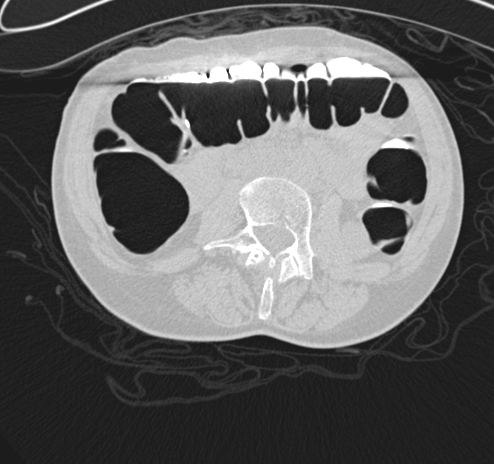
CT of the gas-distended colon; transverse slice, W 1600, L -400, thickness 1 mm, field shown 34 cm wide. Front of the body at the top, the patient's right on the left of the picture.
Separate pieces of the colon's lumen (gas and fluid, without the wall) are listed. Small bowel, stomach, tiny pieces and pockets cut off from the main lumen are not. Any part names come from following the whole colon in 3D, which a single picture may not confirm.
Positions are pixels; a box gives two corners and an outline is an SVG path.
The fluid lies against the front wall of the bowel, so the patient is prone (face down).
Level: about 3 cm above the top of the iliac crests. The open lumen of the colon shows in 7 places.
| Part | Side | Place | Width | Content |
| --- | --- | --- | --- | --- |
| cecum-ascending junction | on the patient's right | outline M104 130H109L114 133L117 137L115 140H122L124 144L112 147H104L96 150L94 147L95 138L99 132Z | 1.2 cm | gas-filled, no fluid |
| ascending colon | on the patient's right | x1=94 y1=147 x2=188 y2=253 | 5.2 cm | a little fluid, contrast-tagged, about 290 HU, up to 4 mm deep, fluid at x1=119 y1=147 x2=132 y2=152 |
| transverse colon | across the midline | outline M342 57L388 76L376 110L361 105L358 119L348 125L338 122L333 104L329 126L312 125L309 105L303 112L299 106L297 81L288 119L279 111L273 119L268 103L263 133L246 136L237 118L240 138L219 145H204L185 106L178 115L159 88L169 121L181 132L171 162L139 144L113 118L115 99L137 79L206 75L215 68L240 72L248 69L239 66L247 62L260 68L271 63L281 74L303 77L311 66Z | 3.9 cm | fluid fills about 20%, contrast-tagged, about 1190 HU, fluid at outline M342 57L382 70L388 80L338 78L327 80L326 83L324 79H310L291 83L280 81L279 84L265 80L258 84L256 79L239 78L231 83L216 82L207 89L205 86H192L190 89L189 86L183 88L179 83L136 80L190 72L206 75L215 68L229 70L234 67V70L240 72L248 69L239 66L247 62L260 68L271 63L281 74L286 72L294 77H303L311 66Z |
| descending colon | on the patient's left | x1=363 y1=208 x2=406 y2=242 | 2.1 cm | gas, with bright residue at its wall |
| transverse colon | on the patient's left | x1=367 y1=139 x2=426 y2=203 | 3.4 cm | 10% of it is fluid, contrast-tagged, about 1110 HU, up to 8 mm deep, fluid at x1=381 y1=139 x2=410 y2=149 |
| transverse colon | on the patient's left | x1=382 y1=84 x2=407 y2=116 | 1.4 cm | gas-filled, no fluid |
| descending colon | on the patient's left | x1=383 y1=240 x2=402 y2=253 | 0.7 cm | gas-filled, no fluid |
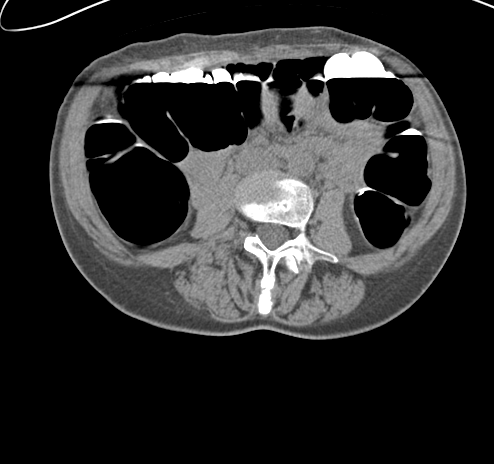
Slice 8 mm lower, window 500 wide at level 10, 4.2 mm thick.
6 separate pieces of colon lumen.
| Part | Side | Place | Width | Content |
| --- | --- | --- | --- | --- |
| ascending colon near the cecum | on the patient's right | x1=86 y1=124 x2=133 y2=156 | 1.9 cm | gas-filled; some tagged residue lies along the wall |
| ascending colon | on the patient's right | x1=90 y1=148 x2=187 y2=241 | 5.1 cm | no fluid |
| transverse colon | on the patient's right | x1=123 y1=68 x2=258 y2=160 | 4.4 cm | 15% of it is fluid, contrast-tagged, about 1600 HU, up to 14 mm deep, fluid at x1=136 y1=68 x2=250 y2=87 |
| transverse colon | on the patient's left | outline M340 53L349 56L366 53L376 58L386 72L408 89L411 104L407 113L391 120L381 119L376 115L378 104L374 102L368 115L359 117L356 113L358 102L352 97L349 99L351 118H336L332 113V94L327 81L322 80L317 91L312 90L310 84L325 73L327 61Z | 3.1 cm | fluid fills about 35%, tagged (1090 HU), up to 21 mm deep, fluid at x1=315 y1=53 x2=395 y2=82 |
| descending colon | on the patient's left | x1=355 y1=192 x2=403 y2=245 | 2.8 cm | gas-filled; some tagged residue lies along the wall |
| transverse colon | on the patient's left | x1=365 y1=136 x2=429 y2=204 | 2.7 cm | gas-filled; some tagged residue lies along the wall |
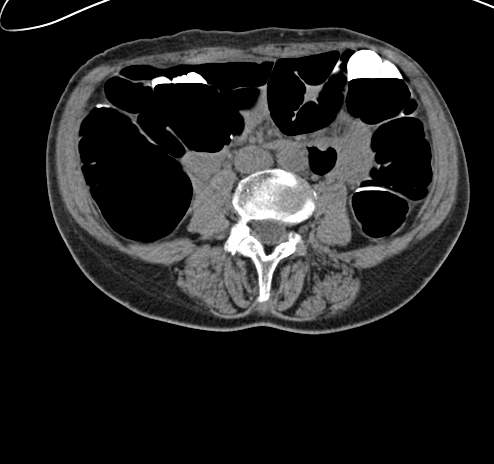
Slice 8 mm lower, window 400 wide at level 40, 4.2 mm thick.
The open lumen of the colon shows in 5 places.
| Part | Side | Place | Width | Content |
| --- | --- | --- | --- | --- |
| ascending colon near the cecum | on the patient's right | x1=80 y1=113 x2=190 y2=238 | 5.3 cm | no fluid |
| transverse colon | on the patient's right | outline M191 73L199 75L208 89L213 88L221 97L225 95L241 125L238 130L229 129V140L219 149L199 150L188 146L166 123L164 131L182 148L181 154L176 155L149 134L139 118L157 94L153 84L156 78L172 80Z | 3.9 cm | 5% of it is fluid, contrast-tagged, about 1170 HU, fluid at x1=153 y1=73 x2=205 y2=87 |
| transverse colon | on the patient's left | x1=347 y1=50 x2=408 y2=122 | 2.8 cm | 35% of it is fluid, tagged (1470 HU), up to 22 mm deep, fluid at x1=348 y1=50 x2=400 y2=81 |
| descending colon | on the patient's left | x1=353 y1=192 x2=406 y2=236 | 2.3 cm | gas-filled; some tagged residue lies along the wall |
| transverse colon | on the patient's left | x1=373 y1=118 x2=430 y2=197 | 2.4 cm | gas only |